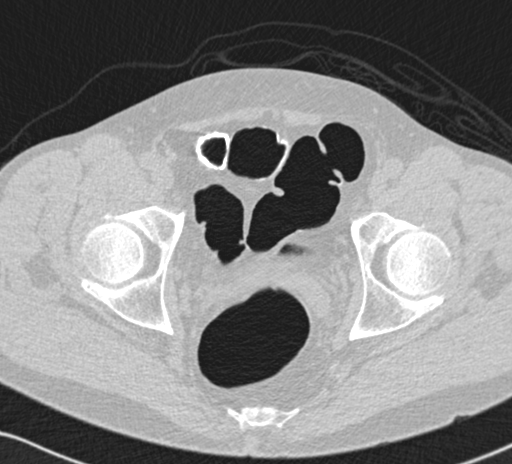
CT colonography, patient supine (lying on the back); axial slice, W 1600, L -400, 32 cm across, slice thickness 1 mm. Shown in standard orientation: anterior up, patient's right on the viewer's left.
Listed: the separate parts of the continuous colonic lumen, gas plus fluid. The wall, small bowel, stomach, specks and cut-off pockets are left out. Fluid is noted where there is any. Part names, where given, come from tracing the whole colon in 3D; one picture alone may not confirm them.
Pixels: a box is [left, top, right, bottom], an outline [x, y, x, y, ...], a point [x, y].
Height: about 15 cm below the top of the iliac crests. The open lumen of the colon shows in 5 places.
1. Loop of colon, near the midline: [195, 185, 244, 262]; 2.4 cm wide.
2. Loop of colon, near the midline: [198, 290, 308, 386]; 4.9 cm wide.
3. Loop of colon, on the patient's right: [199, 139, 225, 168]; 1.4 cm wide; fluid fills about 30%, tagged bright, near 740 HU, fluid at [199, 154, 225, 168].
4. Loop of colon, near the midline: [228, 128, 284, 177]; 3.0 cm wide; gas-filled; some tagged residue lies along the wall.
5. Loop of colon, on the patient's left: outline [333, 123, 349, 127, 361, 141, 363, 161, 357, 176, 346, 180, 339, 169, 332, 168, 339, 181, 329, 179, 327, 183, 337, 188, 339, 196, 328, 220, 297, 228, 269, 248, 254, 250, 247, 243, 253, 211, 265, 195, 284, 195, 275, 179, 292, 147, 308, 136, 315, 139, 325, 155, 327, 149, 319, 136, 324, 127]; 3.2 cm wide.